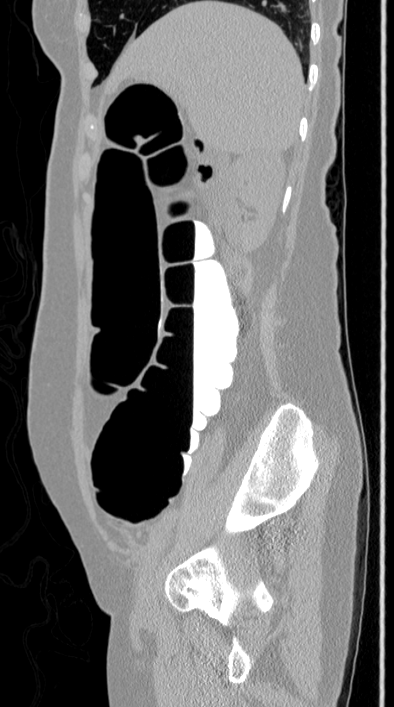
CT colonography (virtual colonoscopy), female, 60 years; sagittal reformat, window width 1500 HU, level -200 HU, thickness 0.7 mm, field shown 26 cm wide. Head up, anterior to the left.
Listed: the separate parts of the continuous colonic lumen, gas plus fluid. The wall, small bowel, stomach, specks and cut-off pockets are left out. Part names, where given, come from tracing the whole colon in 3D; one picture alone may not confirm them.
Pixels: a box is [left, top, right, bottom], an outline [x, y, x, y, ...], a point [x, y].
Patient supine (face up): fluid settles along the back wall.
The plane lies 7 cm right of the midline. Colon lumen: 5 pieces.
1. Transverse colon: [91, 149, 159, 393]; 4.5 cm wide; gas, with bright residue at its wall.
2. Ascending colon near the cecum: outline [181, 221, 199, 221, 211, 233, 214, 251, 205, 258, 218, 262, 226, 277, 238, 321, 236, 355, 230, 362, 231, 382, 218, 390, 218, 410, 196, 432, 196, 447, 189, 453, 189, 466, 180, 478, 177, 493, 153, 517, 131, 522, 99, 504, 100, 489, 94, 485, 91, 462, 103, 427, 119, 403, 128, 398, 129, 390, 147, 391, 141, 382, 152, 365, 168, 368, 157, 361, 157, 352, 165, 337, 175, 335, 165, 330, 169, 312, 172, 308, 192, 307, 186, 301, 174, 303, 165, 285, 168, 268, 192, 263, 191, 258, 170, 262, 163, 254, 164, 231]; 6.2 cm wide; about 30% fluid, tagged bright, near 1030 HU, fluid at [181, 221, 238, 476].
3. Right colic (hepatic) flexure: [105, 85, 181, 155]; 3.3 cm wide; filled with gas.
4. Ascending colon near the right colic (hepatic) flexure: [148, 145, 186, 185]; 2.1 cm wide; gas only.
5. Ascending colon: [171, 202, 186, 214]; 0.7 cm wide; no fluid.